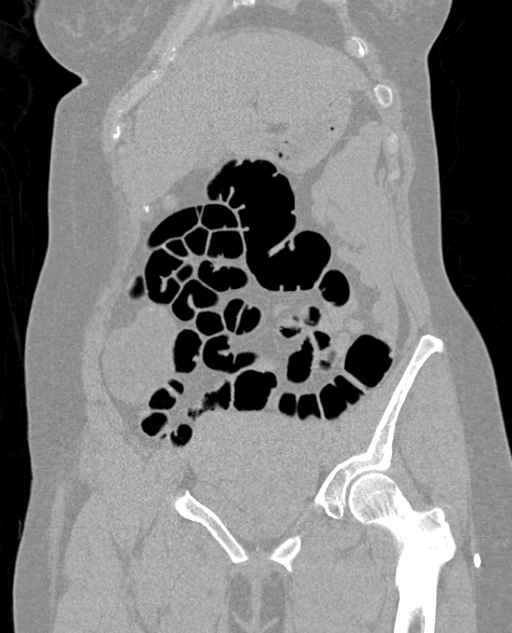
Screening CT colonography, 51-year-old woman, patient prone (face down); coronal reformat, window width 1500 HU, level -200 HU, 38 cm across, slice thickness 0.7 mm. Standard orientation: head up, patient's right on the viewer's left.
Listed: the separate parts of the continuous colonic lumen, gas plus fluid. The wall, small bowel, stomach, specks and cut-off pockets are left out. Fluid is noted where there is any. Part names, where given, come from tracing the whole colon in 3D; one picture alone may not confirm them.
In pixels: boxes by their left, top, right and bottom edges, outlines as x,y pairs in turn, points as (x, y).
7 separate pieces of colon lumen.
1. Cecum, on the patient's right: (l=104, t=305, r=174, b=399); 4.5 cm wide; filled with fluid, untagged (30 HU).
2. Transverse colon, across the midline: outline (244,161,270,163,275,168,271,176,279,174,286,178,293,195,293,208,289,211,294,217,293,227,266,251,269,258,288,242,286,245,293,251,294,238,305,231,319,234,327,243,329,257,310,288,302,289,297,284,294,290,284,290,280,284,275,290,261,285,247,263,244,232,250,228,242,227,239,214,246,205,229,204,235,192,232,184,225,201,221,192,215,198,209,196,209,184,223,167,230,162,234,167,240,166); 3.5 cm wide.
3. Sigmoid colon, near the midline: (l=234, t=370, r=275, b=410); 2.5 cm wide.
4. Sigmoid colon, near the midline: (l=279, t=394, r=295, b=414); 1.2 cm wide.
5. Sigmoid colon, on the patient's left: (l=298, t=395, r=319, b=417); 1.3 cm wide.
6. Sigmoid colon, on the patient's left: outline (339,375,360,390,362,394,359,393,357,399,353,402,346,400,344,409,337,415,329,418,325,415,320,394,322,389,329,384,336,387,335,379); 1.8 cm wide.
7. Sigmoid colon near the descending colon, on the patient's left: (l=345, t=335, r=391, b=386); 3.1 cm wide.